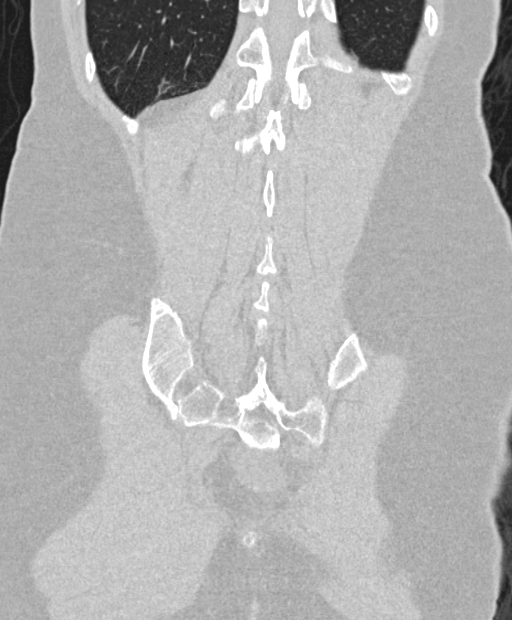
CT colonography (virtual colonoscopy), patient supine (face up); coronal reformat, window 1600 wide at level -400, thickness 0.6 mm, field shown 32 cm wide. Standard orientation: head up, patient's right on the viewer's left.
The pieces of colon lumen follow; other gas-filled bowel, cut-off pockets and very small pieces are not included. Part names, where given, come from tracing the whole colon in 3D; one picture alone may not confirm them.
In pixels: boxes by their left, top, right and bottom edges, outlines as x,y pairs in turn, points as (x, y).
Colon lumen: one piece.
1. Rectum, near the midline: (l=242, t=464, r=286, b=487); 1.5 cm wide; fluid-filled, almost no gas, untagged (30 HU).